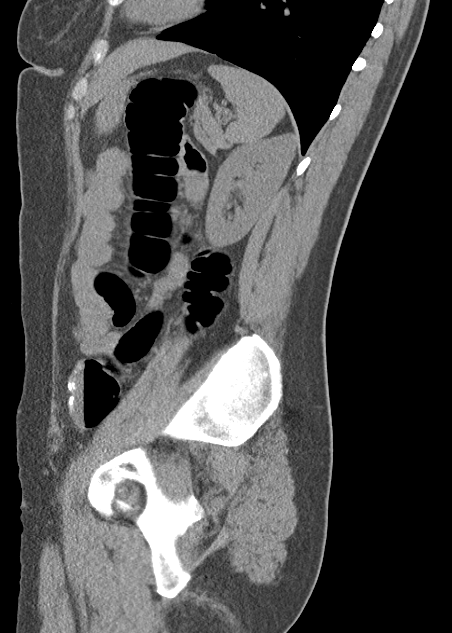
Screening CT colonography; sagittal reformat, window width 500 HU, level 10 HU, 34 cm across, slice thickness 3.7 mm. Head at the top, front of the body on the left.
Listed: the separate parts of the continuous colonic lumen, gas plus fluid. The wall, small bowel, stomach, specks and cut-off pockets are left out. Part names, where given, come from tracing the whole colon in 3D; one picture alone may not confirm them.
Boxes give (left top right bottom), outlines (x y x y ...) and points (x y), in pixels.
Position: prone (lying on the front), as the fluid layers on the anterior side.
The plane lies 6 cm left of the midline. The open lumen of the colon shows in 7 places.
Sigmoid colon at (67 361 118 426): 3.1 cm wide, 40% of it is fluid, not tagged, about 60 HU, up to 16 mm deep, fluid at (67 361 88 426). Left colic (splenic) flexure running into the transverse colon at (126 79 194 154): 3.4 cm wide, filled with gas. Transverse colon at (131 236 167 271): 2.4 cm wide, gas-filled, no fluid. Transverse colon at (133 214 168 235): 1.6 cm wide, filled with gas. Transverse colon at (134 156 176 200): 1.6 cm wide, filled with gas. Transverse colon at (136 201 166 209): 0.6 cm wide, gas-filled, no fluid. Descending colon near the sigmoid colon at outline (213 256 224 259 228 270 222 274 225 278 223 287 207 290 209 296 217 299 220 305 208 323 203 323 193 314 191 307 194 304 187 301 185 295 194 291 187 287 188 283 193 282 189 276 190 273 199 275 204 273 202 270 192 268 193 262 196 259 208 259): 1.6 cm wide, no fluid.